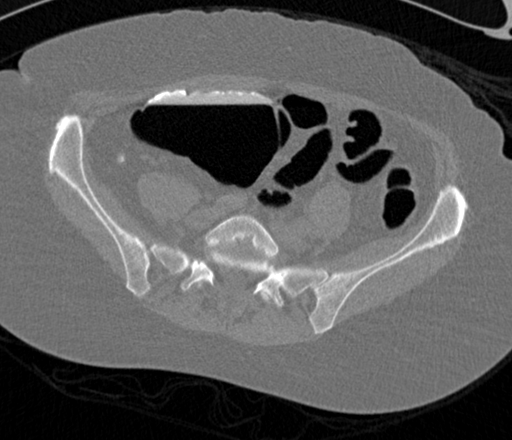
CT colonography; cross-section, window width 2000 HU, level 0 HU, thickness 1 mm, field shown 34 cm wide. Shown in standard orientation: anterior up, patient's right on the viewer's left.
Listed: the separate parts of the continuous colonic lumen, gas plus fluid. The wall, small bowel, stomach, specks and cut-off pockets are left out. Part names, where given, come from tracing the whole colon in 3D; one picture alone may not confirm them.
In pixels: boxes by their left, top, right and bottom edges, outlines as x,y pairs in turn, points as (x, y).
Position: prone, as the fluid layers on the front side.
Level: about 3 cm below the iliac crests. 4 separate pieces of colon lumen.
Stretch from the ascending colon to the cecum, near the midline, at (l=131, t=89, r=278, b=186): 5.9 cm wide, about 20% fluid, tagged (420 HU), up to 13 mm deep, fluid at (l=147, t=89, r=271, b=107). Cecum, near the midline, at (l=279, t=112, r=289, b=145): 0.6 cm wide, no fluid. Sigmoid-descending junction, on the patient's left, at (l=383, t=189, r=414, b=227): 1.9 cm wide, filled with gas. Sigmoid-descending junction, on the patient's left, at (l=388, t=169, r=409, b=187): 0.9 cm wide, gas-filled, no fluid.
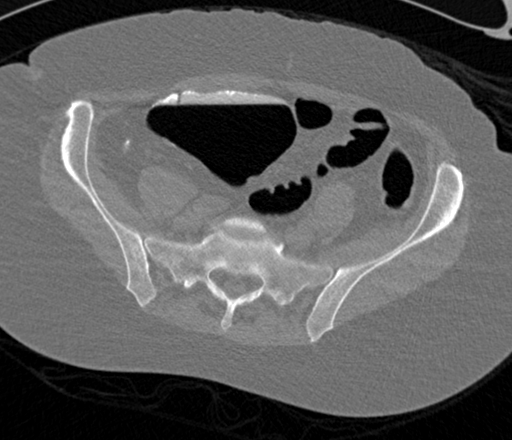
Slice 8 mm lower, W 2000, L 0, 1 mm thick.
Colon lumen: 2 pieces.
Stretch from the ascending colon to the cecum, near the midline, at (l=147, t=90, r=295, b=184): 5.8 cm wide, about 15% fluid, contrast-tagged, about 400 HU, up to 13 mm deep, fluid at (l=152, t=90, r=285, b=108). Sigmoid-descending junction, on the patient's left, at (l=383, t=152, r=412, b=206): 1.9 cm wide, gas only.
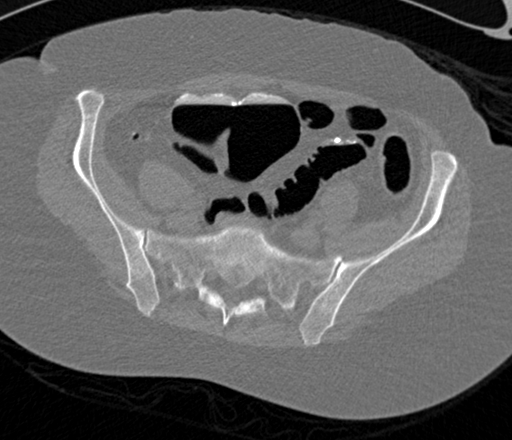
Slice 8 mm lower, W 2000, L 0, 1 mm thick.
2 separate pieces of colon lumen.
Cecum near the ascending colon, near the midline, at outline (185,93,223,93,235,100,251,93,278,96,288,102,297,117,298,139,255,177,246,181,233,177,228,173,229,126,211,142,184,135,174,127,174,105): 4.4 cm wide, fluid fills about 15%, contrast-tagged, about 390 HU, up to 11 mm deep, fluid at (l=174, t=93, r=288, b=108). Sigmoid-descending junction, on the patient's left, at (l=384, t=137, r=409, b=191): 1.6 cm wide, no fluid.